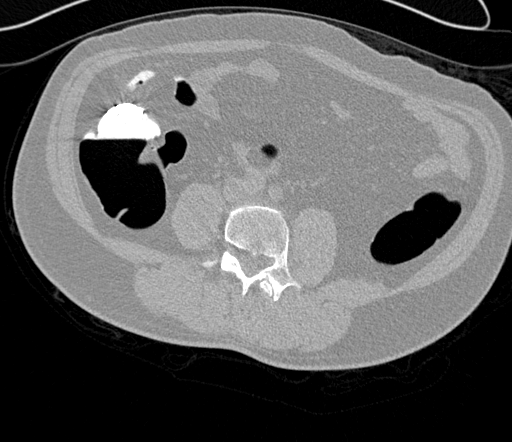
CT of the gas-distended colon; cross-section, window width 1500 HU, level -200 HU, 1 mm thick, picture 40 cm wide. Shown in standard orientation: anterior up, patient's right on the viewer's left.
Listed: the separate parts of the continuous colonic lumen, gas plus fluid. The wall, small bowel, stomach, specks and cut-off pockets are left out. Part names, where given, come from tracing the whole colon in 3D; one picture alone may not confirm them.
Positions are pixels; a box gives two corners and an outline is an SVG path.
The fluid lies against the front wall of the bowel, so the patient is prone (face down).
Level: about 2 cm above the iliac crests. Colon lumen: 2 pieces.
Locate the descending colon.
On the patient's left, outline M430 193L459 205L460 210L452 224L432 244L409 259L396 263L376 259L371 246L381 228L403 212L412 211L415 203Z, 3.5 cm wide, no fluid.
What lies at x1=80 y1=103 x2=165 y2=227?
Stretch from the ascending colon to the cecum, 4.5 cm wide, about 25% fluid, contrast-tagged, about 870 HU, up to 30 mm deep, fluid at x1=83 y1=103 x2=151 y2=141.